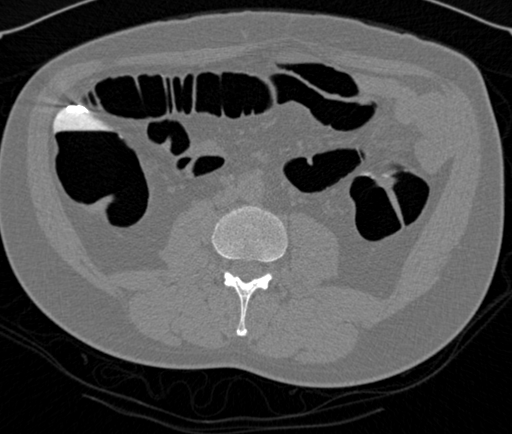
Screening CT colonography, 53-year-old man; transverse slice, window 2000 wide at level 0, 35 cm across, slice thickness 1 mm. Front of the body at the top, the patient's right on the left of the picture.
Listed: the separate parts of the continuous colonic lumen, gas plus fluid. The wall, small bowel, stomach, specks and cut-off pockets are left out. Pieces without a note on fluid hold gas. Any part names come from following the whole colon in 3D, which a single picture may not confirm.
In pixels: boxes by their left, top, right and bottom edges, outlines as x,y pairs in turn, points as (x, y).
Position: prone (face down), as the fluid layers on the front side.
Level: about 4 cm above the top of the iliac crests. 6 separate pieces of colon lumen.
1. Cecum near the ascending colon, on the patient's right: outline (69,105,86,107,133,151,147,188,146,206,133,223,111,223,107,209,116,198,113,193,87,203,66,191,56,168,59,145,55,117); 4.8 cm wide; fluid fills about 15%, contrast-tagged, about 740 HU, up to 21 mm deep, fluid at (l=55, t=105, r=113, b=134).
2. Transverse colon, on the patient's right: (l=95, t=75, r=166, b=118); 2.5 cm wide.
3. Transverse colon, on the patient's right: (l=173, t=75, r=192, b=113); 1.1 cm wide.
4. Transverse colon, near the midline: (l=196, t=73, r=269, b=117); 2.6 cm wide.
5. Descending colon, on the patient's left: outline (357,177,368,177,374,182,375,187,383,189,400,225,398,229,374,240,365,238,360,233,356,224,356,202,350,193,352,183); 2.7 cm wide.
6. Descending colon, on the patient's left: outline (401,172,409,173,421,179,428,188,427,196,420,212,407,224,405,223,398,197,394,190,394,185,399,181,396,175); 2.1 cm wide.